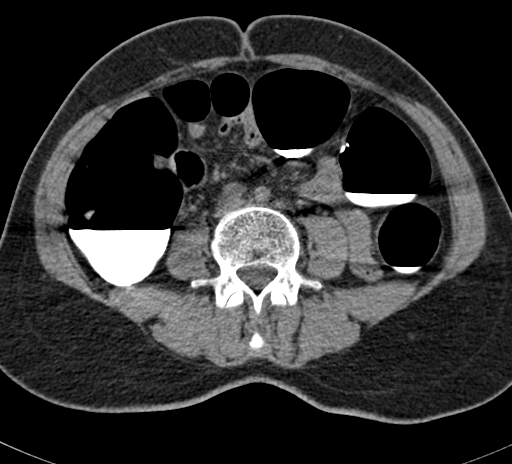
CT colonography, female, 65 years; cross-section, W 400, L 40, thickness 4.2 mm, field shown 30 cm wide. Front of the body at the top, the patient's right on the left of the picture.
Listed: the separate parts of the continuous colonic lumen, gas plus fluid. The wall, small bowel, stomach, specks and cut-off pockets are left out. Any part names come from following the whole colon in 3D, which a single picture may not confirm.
Positions are pixels; a box gives two corners and an outline is an SVG path.
Position: supine (face up), as the fluid layers on the posterior side.
Level: about 1 cm above the iliac crests. Colon lumen: 5 pieces.
Cecum near the ascending colon, on the patient's right, at outline M109 123L118 135L139 149L156 173L171 178L179 191L161 256L148 274L128 285L105 279L70 234L72 219L82 220L89 229L98 212L95 204L70 211L67 193L75 168L85 173L90 170L86 149Z: 4.5 cm wide, about 35% fluid, tagged bright, near 860 HU, up to 35 mm deep, fluid at x1=70 y1=227 x2=169 y2=285. Cecum, on the patient's right, at outline M147 99L157 101L173 123L174 144L168 152H162L150 146L114 117L120 110Z: 2.2 cm wide, no fluid. Transverse colon, near the midline, at x1=257 y1=70 x2=348 y2=156: 4.0 cm wide, 5% of it is fluid, contrast-tagged, about 1700 HU, up to 6 mm deep, fluid at x1=276 y1=147 x2=309 y2=156. Transverse colon, on the patient's left, at x1=340 y1=109 x2=428 y2=205: 4.6 cm wide, fluid fills about 10%, tagged bright, near 820 HU, up to 10 mm deep, fluid at x1=347 y1=189 x2=413 y2=205. Descending colon, on the patient's left, at x1=380 y1=206 x2=436 y2=272: 3.2 cm wide, about 5% fluid, tagged (490 HU), up to 5 mm deep, fluid at x1=393 y1=264 x2=419 y2=272.